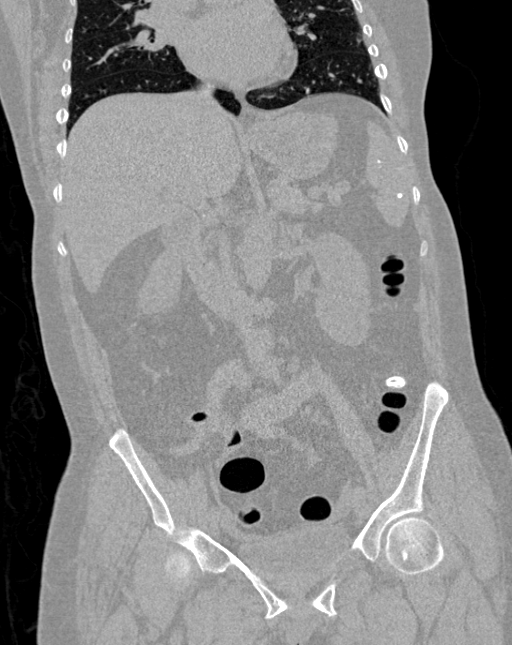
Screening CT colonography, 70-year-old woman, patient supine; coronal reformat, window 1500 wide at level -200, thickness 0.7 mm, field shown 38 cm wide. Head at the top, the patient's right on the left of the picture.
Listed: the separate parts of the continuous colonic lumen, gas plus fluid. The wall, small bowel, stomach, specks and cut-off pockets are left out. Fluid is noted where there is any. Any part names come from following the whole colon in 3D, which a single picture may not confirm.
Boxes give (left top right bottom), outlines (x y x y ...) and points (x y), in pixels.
Colon lumen: 6 pieces.
1. Sigmoid colon, near the midline: (220 458 263 492); 2.5 cm wide.
2. Sigmoid colon, near the midline: (244 510 259 522); 0.8 cm wide.
3. Sigmoid colon, on the patient's left: (301 497 329 519); 1.7 cm wide.
4. Junction of the sigmoid and descending colon, on the patient's left: (379 411 398 431); 1.3 cm wide.
5. Descending colon, on the patient's left: outline (389 259 400 260 402 263 401 268 392 272 402 275 402 281 393 286 398 290 397 293 394 295 390 295 387 291 392 287 391 285 383 281 386 275 392 273 389 270 382 269 382 265); 1.0 cm wide.
6. Junction of the sigmoid and descending colon, on the patient's left: (383 393 405 407); 1.0 cm wide.